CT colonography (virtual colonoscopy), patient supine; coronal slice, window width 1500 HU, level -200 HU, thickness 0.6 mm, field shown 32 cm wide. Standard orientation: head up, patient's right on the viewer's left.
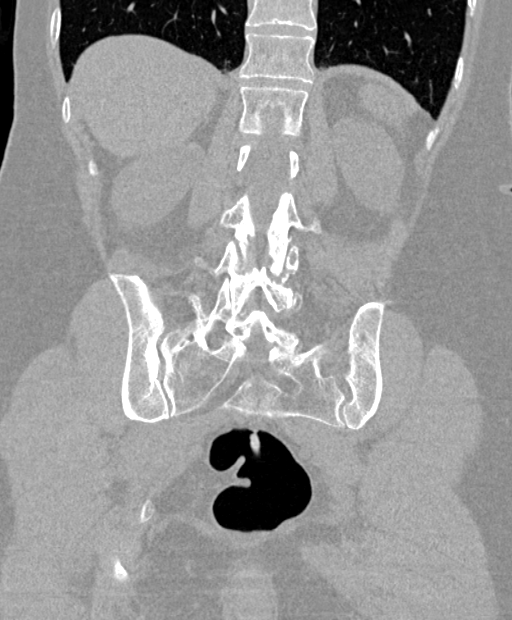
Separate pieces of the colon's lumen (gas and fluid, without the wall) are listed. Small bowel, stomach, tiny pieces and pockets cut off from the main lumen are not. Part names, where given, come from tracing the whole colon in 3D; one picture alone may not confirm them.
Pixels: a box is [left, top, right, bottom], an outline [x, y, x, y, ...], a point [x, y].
Colon lumen: one piece.
| Part | Side | Place | Width | Content |
| --- | --- | --- | --- | --- |
| rectum near the sigmoid colon | near the midline | [210, 430, 310, 531] | 3.7 cm | gas-filled; some tagged residue lies along the wall |